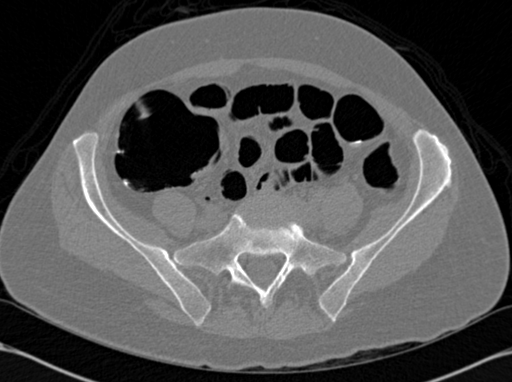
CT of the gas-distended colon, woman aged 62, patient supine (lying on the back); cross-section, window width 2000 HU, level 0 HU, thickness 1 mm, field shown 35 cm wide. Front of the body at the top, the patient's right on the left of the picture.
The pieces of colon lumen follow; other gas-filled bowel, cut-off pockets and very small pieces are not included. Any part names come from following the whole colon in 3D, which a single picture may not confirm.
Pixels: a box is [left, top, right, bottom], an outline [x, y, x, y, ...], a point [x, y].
The slice lies about 4 cm below the top of the iliac crests. The open lumen of the colon shows in 3 places.
1. Cecum near the ascending colon, on the patient's right: [115, 90, 218, 191]; 4.9 cm wide; a trace of fluid.
2. Sigmoid colon, on the patient's left: [334, 95, 382, 140]; 2.8 cm wide; gas, with bright residue at its wall.
3. Sigmoid-descending junction, on the patient's left: outline [386, 143, 388, 144, 386, 150, 387, 155, 397, 176, 388, 187, 374, 186, 370, 184, 365, 177, 363, 167, 364, 162, 365, 159, 375, 150]; 2.0 cm wide; filled with gas.